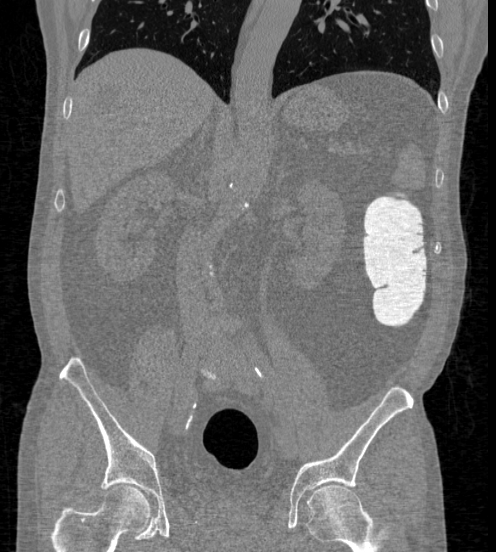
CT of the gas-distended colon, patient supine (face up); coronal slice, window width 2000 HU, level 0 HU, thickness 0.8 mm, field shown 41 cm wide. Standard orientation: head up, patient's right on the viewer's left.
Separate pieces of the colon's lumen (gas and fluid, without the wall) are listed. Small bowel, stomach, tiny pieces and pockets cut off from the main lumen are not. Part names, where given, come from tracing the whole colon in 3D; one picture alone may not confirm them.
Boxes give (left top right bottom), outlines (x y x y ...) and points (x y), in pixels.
The open lumen of the colon shows in 2 places.
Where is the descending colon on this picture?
On the patient's left, (365 192 425 325), 4.6 cm wide, filled with fluid, tagged (840 HU).
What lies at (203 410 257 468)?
Upper rectum or lowest sigmoid colon, 4.2 cm wide, filled with gas.